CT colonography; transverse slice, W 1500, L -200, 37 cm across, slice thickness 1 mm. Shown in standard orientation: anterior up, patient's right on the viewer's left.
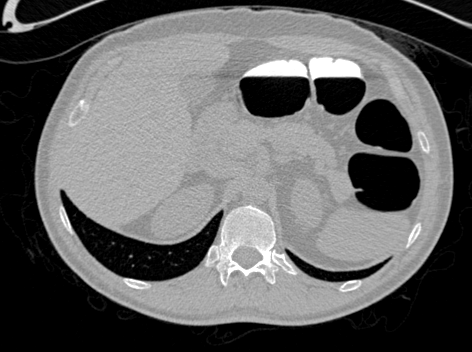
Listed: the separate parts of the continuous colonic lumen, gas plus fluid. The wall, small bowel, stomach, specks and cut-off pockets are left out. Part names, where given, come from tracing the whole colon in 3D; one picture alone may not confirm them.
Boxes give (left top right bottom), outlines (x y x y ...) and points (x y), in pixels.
Patient prone (lying on the front): fluid settles along the front wall.
The slice lies about 14 cm above the iliac crests. 4 separate pieces of colon lumen.
| Part | Side | Place | Width | Content |
| --- | --- | --- | --- | --- |
| colon | near the midline | (240 60 310 116) | 4.3 cm | 30% of it is fluid, tagged (680 HU), up to 16 mm deep, fluid at (243 60 310 79) |
| colon | on the patient's left | (313 57 364 114) | 3.7 cm | about 40% fluid, tagged (750 HU), up to 18 mm deep, fluid at (313 57 361 79) |
| colon | on the patient's left | (349 153 419 210) | 4.2 cm | filled with gas |
| colon | on the patient's left | (356 100 411 151) | 3.4 cm | gas-filled, no fluid |